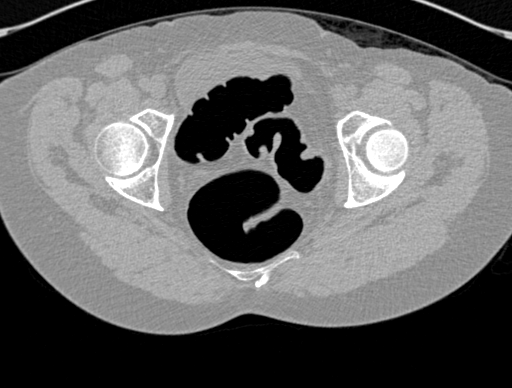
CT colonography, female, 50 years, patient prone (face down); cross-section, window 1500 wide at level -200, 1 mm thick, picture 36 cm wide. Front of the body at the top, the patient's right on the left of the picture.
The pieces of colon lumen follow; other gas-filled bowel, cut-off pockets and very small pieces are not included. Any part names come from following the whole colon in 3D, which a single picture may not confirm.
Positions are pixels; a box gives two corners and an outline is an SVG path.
Level: about 13 cm below the top of the iliac crests. 3 separate pieces of colon lumen.
| Part | Side | Place | Width | Content |
| --- | --- | --- | --- | --- |
| sigmoid colon | near the midline | outline M279 75L289 81L292 94L291 101L284 103L281 110H268L252 119L246 117L239 133L234 131L231 139L224 137L227 148L215 159L205 158L200 151L195 153L198 160L195 162L178 155L176 136L183 122L193 115L198 100L208 101L211 90L217 86L225 88L234 78L263 82Z | 2.9 cm | gas only |
| rectum near the sigmoid colon | near the midline | x1=188 y1=171 x2=302 y2=262 | 3.9 cm | no fluid |
| sigmoid colon | near the midline | outline M265 119L291 120L299 132V142L305 145L299 153V158L302 161L315 157L321 159L320 178L310 190H298L278 172L275 154L282 142L279 131L273 134L269 151L265 144H261L257 148L256 157L250 153L246 139L254 134L255 124Z | 2.1 cm | no fluid |